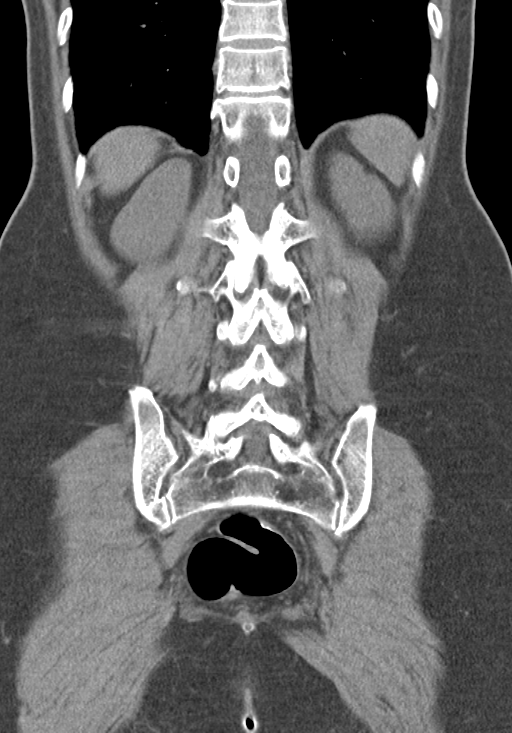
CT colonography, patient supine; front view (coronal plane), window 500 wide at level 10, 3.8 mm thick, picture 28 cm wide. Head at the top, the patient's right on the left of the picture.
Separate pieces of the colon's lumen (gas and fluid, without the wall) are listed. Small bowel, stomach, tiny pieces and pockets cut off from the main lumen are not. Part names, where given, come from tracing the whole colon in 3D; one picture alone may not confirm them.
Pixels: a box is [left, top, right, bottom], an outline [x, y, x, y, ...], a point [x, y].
One piece of colon lumen.
Rectosigmoid region, near the midline, at [189, 519, 295, 597]: 2.6 cm wide, gas-filled, no fluid.